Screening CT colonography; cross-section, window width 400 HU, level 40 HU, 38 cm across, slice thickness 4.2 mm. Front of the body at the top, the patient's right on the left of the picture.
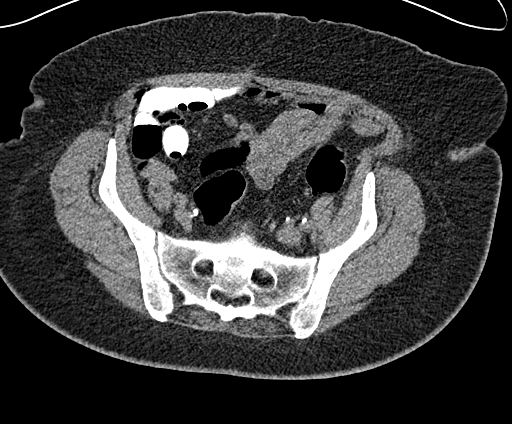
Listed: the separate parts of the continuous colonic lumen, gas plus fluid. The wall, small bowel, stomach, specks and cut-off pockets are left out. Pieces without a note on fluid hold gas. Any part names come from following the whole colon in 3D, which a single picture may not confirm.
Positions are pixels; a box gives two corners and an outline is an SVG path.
The fluid lies against the anterior wall of the bowel, so the patient is prone.
Height: about 6 cm below the iliac crests. Colon lumen: 3 pieces.
Cecum, on the patient's right, at outline M144 99L145 113L160 125L158 147L151 154L143 157L135 153L133 142L135 130L134 122L138 114L142 111Z: 1.9 cm wide, about 25% fluid, contrast-tagged, about 920 HU, fluid at x1=134 y1=106 x2=160 y2=127. Sigmoid colon, on the patient's right, at outline M229 172L238 173L242 178L244 184L241 193L229 203L226 211L214 221H210L197 202L195 193L201 186L219 178L221 179Z: 2.4 cm wide. Sigmoid colon near the descending colon, on the patient's left, at x1=307 y1=149 x2=343 y2=193: 2.5 cm wide.